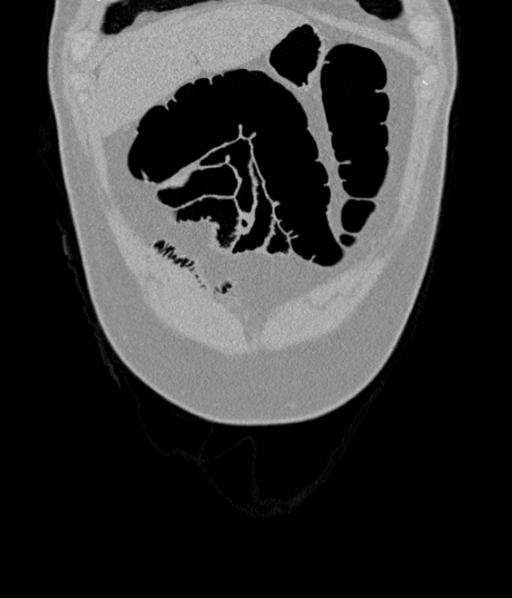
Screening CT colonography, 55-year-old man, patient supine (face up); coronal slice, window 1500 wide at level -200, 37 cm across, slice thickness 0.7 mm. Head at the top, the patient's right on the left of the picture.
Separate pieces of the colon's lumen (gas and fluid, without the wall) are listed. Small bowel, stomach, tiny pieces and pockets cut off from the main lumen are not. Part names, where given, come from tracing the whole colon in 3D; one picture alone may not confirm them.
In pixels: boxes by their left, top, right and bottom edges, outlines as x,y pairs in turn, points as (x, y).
Colon lumen: 4 pieces.
1. Transverse colon, across the midline: outline (239,69,264,73,304,112,317,150,314,160,327,177,324,214,341,251,332,264,294,250,291,239,299,235,290,235,292,228,285,231,276,215,281,203,267,192,254,154,257,133,243,135,241,123,234,139,160,182,150,181,142,168,142,178,131,172,129,153,151,108,168,110,181,87,198,79,212,85,215,76); 4.6 cm wide; gas only.
2. Transverse colon, on the patient's left: (l=321, t=43, r=388, b=197); 4.0 cm wide; filled with gas.
3. Transverse colon, on the patient's left: (l=341, t=235, r=353, b=245); 0.7 cm wide; gas-filled, no fluid.
4. Transverse colon, on the patient's left: (l=342, t=199, r=374, b=232); 1.8 cm wide; filled with gas.